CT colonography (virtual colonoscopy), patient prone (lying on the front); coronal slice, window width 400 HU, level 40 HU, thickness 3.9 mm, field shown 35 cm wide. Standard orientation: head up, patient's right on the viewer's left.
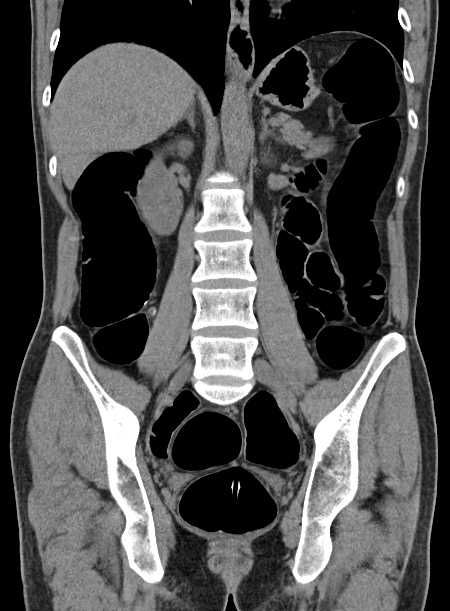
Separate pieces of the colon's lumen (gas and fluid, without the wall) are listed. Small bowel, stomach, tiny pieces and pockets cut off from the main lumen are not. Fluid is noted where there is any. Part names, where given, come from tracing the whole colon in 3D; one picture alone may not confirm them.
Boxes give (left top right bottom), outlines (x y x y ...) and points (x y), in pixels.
8 separate pieces of colon lumen.
Stretch from the hepatic flexure to the cecum-ascending junction, on the patient's right, at (74 154 154 324): 5.2 cm wide. Cecum, on the patient's right, at (95 315 147 362): 3.0 cm wide. Upper rectum or lowest sigmoid colon, near the midline, at (174 413 239 468): 3.9 cm wide. Rectum, across the midline, at (180 470 275 532) (without the non-lumen island at outline (233 473 238 474 240 476 242 484 238 504 235 510 232 508 230 503 230 489 228 485 230 483)): 3.7 cm wide. Sigmoid colon, on the patient's left, at (245 392 298 466): 3.5 cm wide. Junction of the sigmoid and descending colon, on the patient's left, at (318 328 362 366): 3.0 cm wide. Descending colon running into the splenic flexure, on the patient's left, at (324 40 396 121): 4.3 cm wide. Descending colon, on the patient's left, at outline (388 119 395 123 398 132 395 154 371 216 363 219 371 223 374 232 377 264 367 276 352 280 331 245 329 197 364 129): 3.5 cm wide.